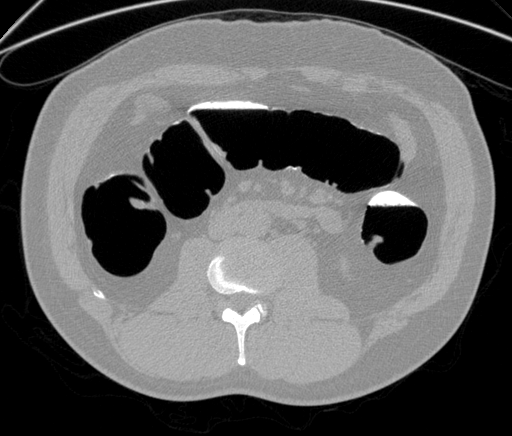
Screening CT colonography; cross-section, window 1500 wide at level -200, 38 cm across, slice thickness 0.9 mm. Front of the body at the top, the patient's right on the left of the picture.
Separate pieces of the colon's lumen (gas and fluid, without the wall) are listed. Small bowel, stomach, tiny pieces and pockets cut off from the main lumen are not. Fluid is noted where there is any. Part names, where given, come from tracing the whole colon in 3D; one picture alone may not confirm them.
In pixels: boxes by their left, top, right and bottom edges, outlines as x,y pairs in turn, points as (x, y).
Patient prone (lying on the front): fluid settles along the front wall.
Height: about 7 cm above the top of the iliac crests. Colon lumen: 4 pieces.
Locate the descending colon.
On the patient's left, (l=362, t=191, r=426, b=262), 3.4 cm wide, 15% of it is fluid, contrast-tagged, about 880 HU, up to 13 mm deep, fluid at (l=369, t=191, r=416, b=207).
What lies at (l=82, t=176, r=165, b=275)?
Ascending colon, 4.7 cm wide.
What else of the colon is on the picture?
Transverse colon, on the patient's right, outline (182,122,198,136,224,177,217,192,204,189,207,205,199,214,187,218,169,210,143,166,145,156,152,166,154,163,152,144,161,141,170,127), 4.4 cm wide.
Transverse colon, on the patient's left, outline (228,101,264,105,270,113,308,111,346,120,397,147,394,174,381,185,347,192,334,181,330,184,327,178,322,181,311,177,300,165,271,169,259,158,252,167,236,168,227,159,228,152,212,140,190,109,204,102), 4.6 cm wide, about 5% fluid, tagged (620 HU), up to 8 mm deep, fluid at (l=190, t=101, r=269, b=111).